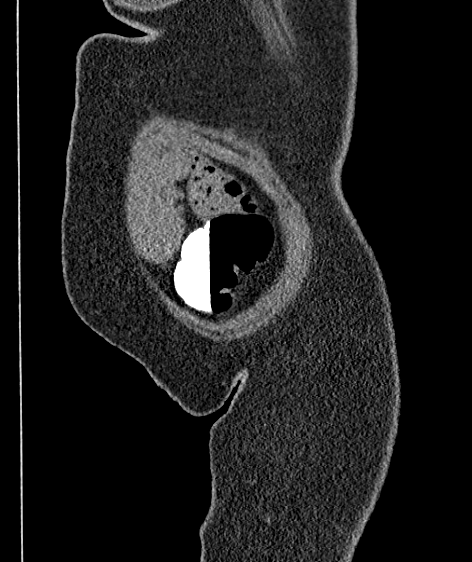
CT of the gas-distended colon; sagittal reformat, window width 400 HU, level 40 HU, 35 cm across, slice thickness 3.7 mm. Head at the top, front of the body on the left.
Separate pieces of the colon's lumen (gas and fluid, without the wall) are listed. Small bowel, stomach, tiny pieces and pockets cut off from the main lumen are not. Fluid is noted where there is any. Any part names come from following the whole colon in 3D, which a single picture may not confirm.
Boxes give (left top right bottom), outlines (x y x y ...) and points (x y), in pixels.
The fluid lies against the front wall of the bowel, so the patient is prone (face down).
The plane lies 16 cm left of the midline. One piece of colon lumen.
Colonic loop at outline (225 216 260 218 269 229 269 244 264 255 246 270 238 261 230 262 235 283 224 284 215 292 217 296 228 296 226 305 210 310 196 308 179 295 174 284 182 245 207 222): 3.8 cm wide, fluid fills about 40%, contrast-tagged, about 940 HU, up to 30 mm deep, fluid at (174 222 213 310).